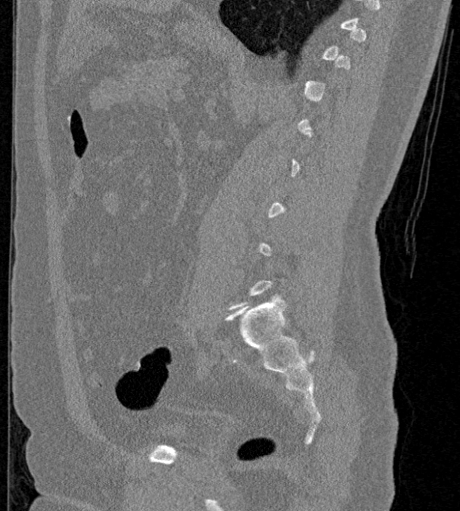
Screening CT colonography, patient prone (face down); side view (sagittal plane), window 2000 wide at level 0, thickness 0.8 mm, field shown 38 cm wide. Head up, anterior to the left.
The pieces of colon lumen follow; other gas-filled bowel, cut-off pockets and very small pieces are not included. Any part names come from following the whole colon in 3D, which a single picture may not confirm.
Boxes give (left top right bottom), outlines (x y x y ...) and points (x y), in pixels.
The plane lies 3 cm left of the midline. The open lumen of the colon shows in 3 places.
| Part | Place | Width | Content |
| --- | --- | --- | --- |
| transverse colon | outline (75 110 79 116 81 127 86 139 85 147 80 156 75 151 75 141 73 138 72 131 69 131 66 127 69 121 68 118 72 117) | 1.1 cm | almost all gas |
| sigmoid colon | outline (160 348 168 350 170 360 164 364 167 377 153 404 139 409 131 409 123 405 116 392 119 380 126 373 137 372 141 369 142 358) | 3.0 cm | filled with gas |
| rectum | (238 439 273 459) | 1.4 cm | filled with gas |